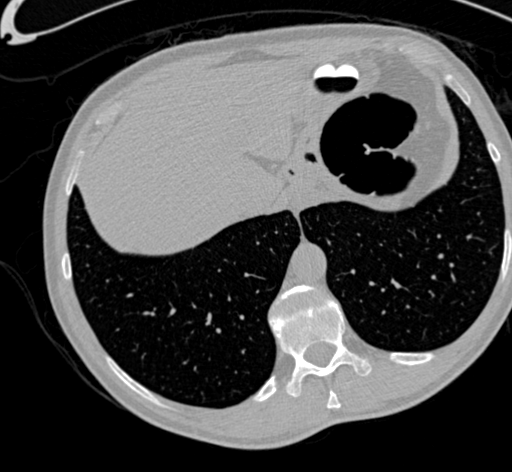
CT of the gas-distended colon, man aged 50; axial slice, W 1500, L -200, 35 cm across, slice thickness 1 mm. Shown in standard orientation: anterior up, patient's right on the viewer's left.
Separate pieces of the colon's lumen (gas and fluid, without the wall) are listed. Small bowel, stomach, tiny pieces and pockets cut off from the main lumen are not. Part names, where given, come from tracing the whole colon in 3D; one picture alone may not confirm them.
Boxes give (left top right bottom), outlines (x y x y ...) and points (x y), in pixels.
Patient prone (lying on the front): fluid settles along the front wall.
The slice lies about 16 cm above the iliac crests. The open lumen of the colon shows in 2 places.
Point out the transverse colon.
Near the midline, (314 65 358 91), 1.7 cm wide, fluid fills about 50%, contrast-tagged, about 920 HU, up to 10 mm deep, fluid at (314 65 358 79); splenic flexure running into the transverse colon, on the patient's left, (320 94 415 194), 3.4 cm wide, no fluid.